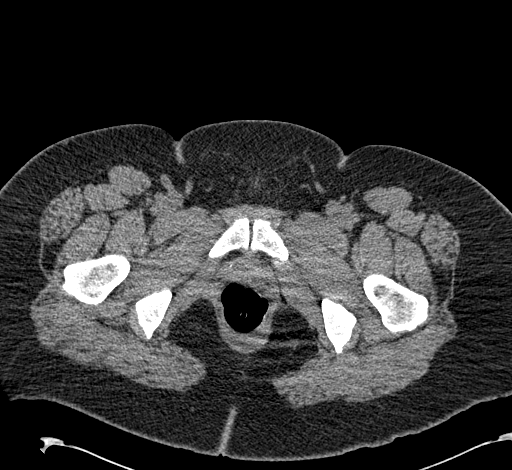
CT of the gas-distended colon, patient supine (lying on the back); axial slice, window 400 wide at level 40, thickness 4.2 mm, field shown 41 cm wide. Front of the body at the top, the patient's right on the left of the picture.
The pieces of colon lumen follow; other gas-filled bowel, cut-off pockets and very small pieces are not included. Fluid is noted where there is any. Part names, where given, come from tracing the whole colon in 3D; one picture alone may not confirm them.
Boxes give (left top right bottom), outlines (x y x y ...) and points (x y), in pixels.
Level: about 17 cm below the iliac crests. Colon lumen: one piece.
Rectum, near the midline, at (223 286 266 329): 2.9 cm wide.